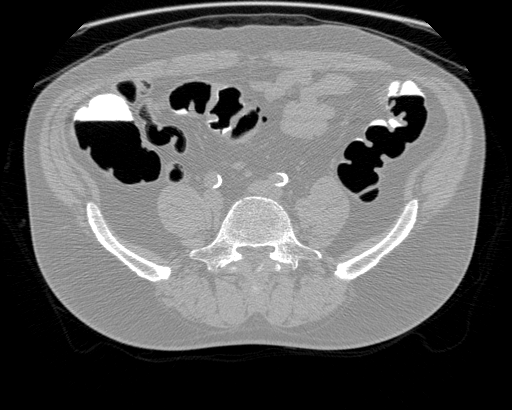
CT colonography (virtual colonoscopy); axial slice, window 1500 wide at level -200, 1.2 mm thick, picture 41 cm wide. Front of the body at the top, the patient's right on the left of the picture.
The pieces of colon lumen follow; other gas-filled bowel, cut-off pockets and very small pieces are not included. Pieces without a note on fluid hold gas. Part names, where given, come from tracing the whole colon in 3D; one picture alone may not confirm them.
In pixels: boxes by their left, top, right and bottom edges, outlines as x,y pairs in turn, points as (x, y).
Position: prone, as the fluid layers on the front side.
Level: about 1 cm below the top of the iliac crests. The open lumen of the colon shows in 6 places.
Cecum, on the patient's right, at outline (103,94,113,94,124,100,131,123,138,130,140,147,147,152,153,151,158,157,156,178,123,182,114,175,111,166,103,168,96,162,89,145,80,146,75,115,91,99): 4.3 cm wide, fluid fills about 25%, contrast-tagged, about 910 HU, up to 24 mm deep, fluid at (l=75, t=94, r=131, b=123). Sigmoid colon, on the patient's right, at (l=170, t=82, r=209, b=112): 1.6 cm wide, gas, with bright residue at its wall. Sigmoid colon, near the midline, at outline (229,88,233,88,239,92,237,101,242,106,229,117,228,124,226,126,216,128,212,127,212,123,218,123,220,119,215,112,211,111,217,105,220,99,220,91): 1.6 cm wide, gas-filled; some tagged residue lies along the wall. Sigmoid colon, near the midline, at outline (251,112,255,112,257,115,257,119,254,125,237,135,233,135,233,130,236,128,240,119,244,116,249,115): 1.1 cm wide. Sigmoid colon near the descending colon, on the patient's left, at outline (395,81,410,81,422,93,426,112,424,123,413,140,404,142,399,154,391,157,383,152,379,155,381,166,372,169,377,175,375,182,352,191,338,174,339,165,352,163,344,154,348,146,357,141,371,148,374,143,367,138,366,132,373,121,393,119,402,127,408,125,403,118,407,114,405,110,396,115,392,110,397,103,395,98,390,99,388,92): 2.6 cm wide, about 15% fluid, contrast-tagged, about 820 HU, up to 14 mm deep, fluid at (l=388, t=81, r=423, b=98) and (l=370, t=119, r=401, b=131). Descending colon, on the patient's left, at (l=361, t=190, r=377, b=200): 0.6 cm wide.